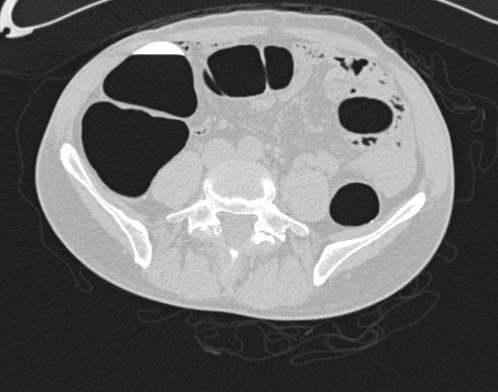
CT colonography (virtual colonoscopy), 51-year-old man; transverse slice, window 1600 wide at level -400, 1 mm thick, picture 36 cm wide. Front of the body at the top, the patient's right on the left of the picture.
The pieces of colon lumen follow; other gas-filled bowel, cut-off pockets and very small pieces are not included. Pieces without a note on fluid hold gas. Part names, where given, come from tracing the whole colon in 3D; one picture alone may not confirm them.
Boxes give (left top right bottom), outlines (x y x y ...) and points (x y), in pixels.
Patient prone (face down): fluid settles along the anterior wall.
Level: about 2 cm below the iliac crests. Colon lumen: 5 pieces.
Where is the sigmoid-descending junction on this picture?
On the patient's left, (330 183 378 225), 3.1 cm wide.
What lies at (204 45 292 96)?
Sigmoid colon, 3.6 cm wide.
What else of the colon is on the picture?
Cecum, on the patient's right, (82 102 188 196), 5.5 cm wide.
Upper cecum or lowest ascending colon, on the patient's right, (103 42 196 116), 4.7 cm wide, fluid fills about 10%, contrast-tagged, about 1110 HU, up to 10 mm deep, fluid at (132 42 182 55).
Transverse colon, on the patient's left, (339 98 391 132), 2.6 cm wide.